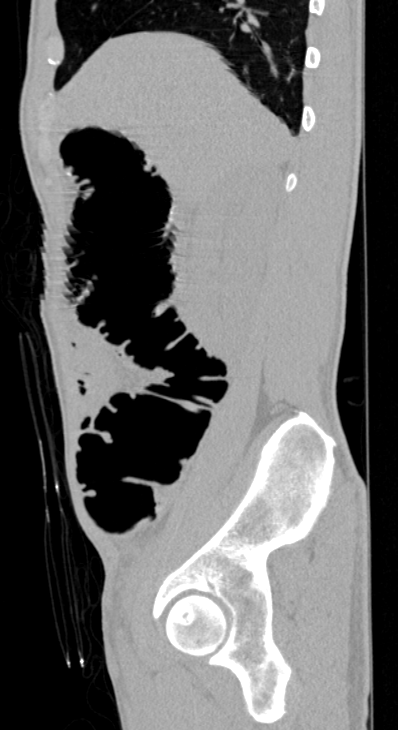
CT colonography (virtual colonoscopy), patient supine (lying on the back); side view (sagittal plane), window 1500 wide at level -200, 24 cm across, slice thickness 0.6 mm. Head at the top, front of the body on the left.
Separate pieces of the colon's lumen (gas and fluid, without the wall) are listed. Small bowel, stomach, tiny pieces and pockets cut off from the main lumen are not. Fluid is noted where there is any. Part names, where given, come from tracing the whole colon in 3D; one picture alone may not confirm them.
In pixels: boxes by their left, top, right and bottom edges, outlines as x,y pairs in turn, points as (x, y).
The plane lies 6 cm right of the midline. The open lumen of the colon shows in 2 places.
1. Right colic (hepatic) flexure running into the ascending colon: outline (87,128,125,138,142,151,142,170,166,185,170,206,155,231,163,231,162,240,155,244,170,241,166,264,173,279,150,316,171,308,173,321,184,326,164,351,190,334,197,351,223,358,223,376,197,378,226,383,216,402,147,389,169,387,165,381,175,373,136,363,126,351,129,338,113,343,108,331,102,333,104,318,94,327,79,318,77,306,94,285,78,277,85,284,74,282,80,289,74,295,71,269,85,252,70,256,71,262,67,254,75,241,70,231,79,231,72,221,77,198,86,201,95,188,81,189,91,180,77,181,60,149,68,134); 4.8 cm wide.
2. Cecum near the ascending colon: outline (117,394,127,394,133,400,137,395,156,396,188,412,208,411,210,415,193,453,177,461,180,470,171,483,131,475,121,477,122,482,149,486,154,517,148,514,120,532,99,526,85,505,85,498,95,497,97,491,83,490,87,485,77,477,81,435,96,434,105,443,113,442,108,430,95,428,95,420,103,407,112,413,118,411,110,402); 4.6 cm wide.